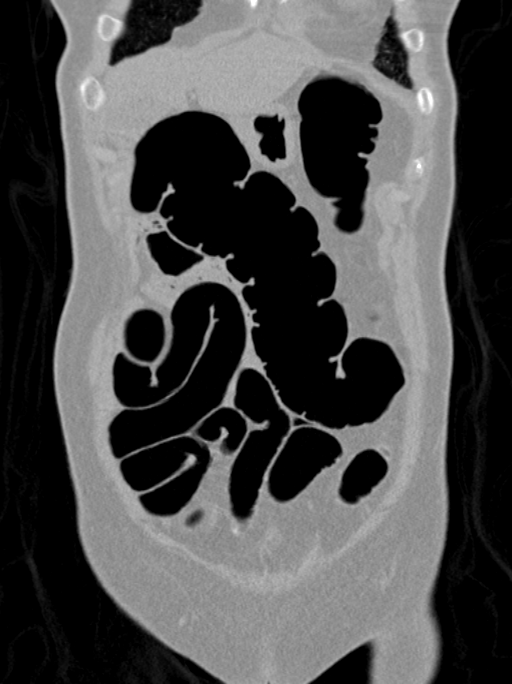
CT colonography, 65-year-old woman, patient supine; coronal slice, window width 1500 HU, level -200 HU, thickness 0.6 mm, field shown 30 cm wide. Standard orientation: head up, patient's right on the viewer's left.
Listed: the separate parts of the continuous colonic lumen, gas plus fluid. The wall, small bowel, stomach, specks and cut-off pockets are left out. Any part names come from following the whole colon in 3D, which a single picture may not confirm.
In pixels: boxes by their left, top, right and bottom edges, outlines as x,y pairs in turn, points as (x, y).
The open lumen of the colon shows in 4 places.
Cecum, on the patient's right, at (l=126, t=310, r=163, b=359): 2.1 cm wide, filled with gas. Transverse colon, across the midline, at outline (184,112,208,113,228,124,249,162,234,187,243,190,254,173,269,173,293,195,289,211,303,208,313,218,318,246,310,256,323,254,334,266,332,291,316,305,334,300,346,324,341,349,327,359,336,362,335,379,345,379,342,359,358,339,387,345,400,367,403,383,374,420,337,428,287,406,255,349,257,309,243,295,255,277,241,282,227,267,232,252,206,253,202,242,189,245,170,230,174,217,160,210,176,192,171,182,151,211,134,207,137,146,156,124): 4.7 cm wide, gas only. Transverse colon near the left colic (splenic) flexure, on the patient's left, at (l=299, t=78, r=381, b=231): 3.9 cm wide, no fluid. Sigmoid colon, on the patient's left, at outline (364,451,378,453,385,461,385,473,376,484,370,487,368,492,359,495,354,501,349,501,340,493,343,476,355,457): 1.9 cm wide, gas only.